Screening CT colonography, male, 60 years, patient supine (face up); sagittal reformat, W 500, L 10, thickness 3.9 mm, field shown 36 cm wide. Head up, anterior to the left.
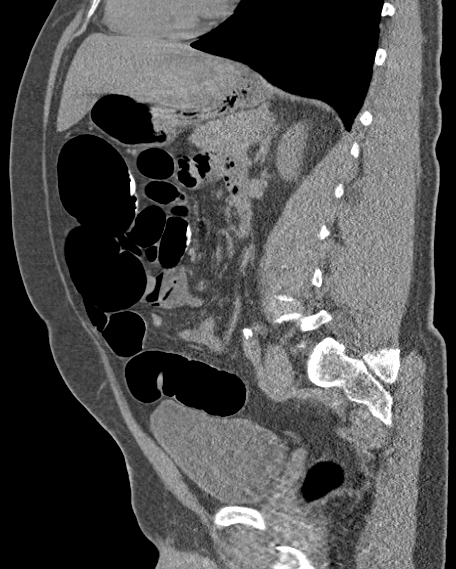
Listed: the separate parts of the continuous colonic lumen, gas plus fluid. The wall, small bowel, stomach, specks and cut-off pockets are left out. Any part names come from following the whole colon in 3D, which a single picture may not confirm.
Pixels: a box is [left, top, right, bottom], an outline [x, y, x, y, ...], a point [x, y].
The plane lies 3 cm left of the midline. 5 separate pieces of colon lumen.
1. Loop of colon: [59, 136, 135, 233]; 5.4 cm wide; a little fluid, contrast-tagged, about 630 HU, up to 6 mm deep, fluid at [127, 175, 134, 195].
2. Loop of colon: [67, 229, 144, 310]; 4.1 cm wide; no fluid.
3. Loop of colon: [105, 312, 144, 354]; 2.8 cm wide; filled with gas.
4. Loop of colon: outline [147, 352, 180, 356, 187, 362, 202, 363, 236, 378, 244, 389, 242, 404, 225, 414, 187, 404, 176, 393, 165, 393, 163, 366, 157, 370, 154, 380, 158, 396, 148, 401, 138, 398, 129, 386, 126, 369, 133, 358]; 3.3 cm wide; no fluid.
5. Rectum: [306, 465, 340, 496]; 1.9 cm wide; no fluid.